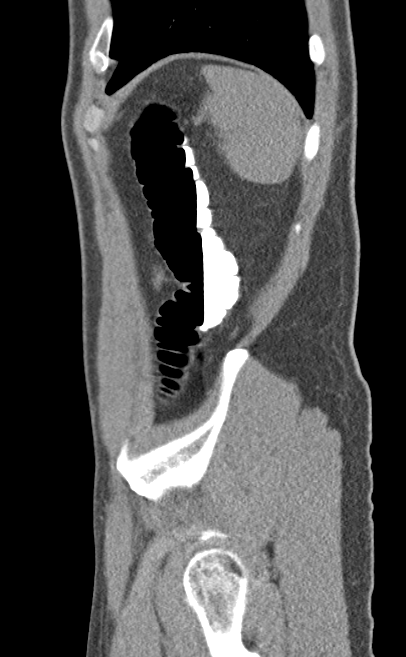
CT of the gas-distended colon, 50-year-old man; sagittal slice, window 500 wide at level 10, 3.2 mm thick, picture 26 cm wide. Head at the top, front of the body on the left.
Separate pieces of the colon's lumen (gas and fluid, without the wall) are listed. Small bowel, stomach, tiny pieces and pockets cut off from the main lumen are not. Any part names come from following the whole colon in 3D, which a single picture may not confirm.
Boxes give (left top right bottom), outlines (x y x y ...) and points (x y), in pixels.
Position: supine (face up), as the fluid layers on the back side.
The plane lies 11 cm left of the midline. 2 separate pieces of colon lumen.
1. Descending colon near the splenic flexure: outline (150 111 166 115 166 123 185 137 198 179 207 190 209 226 237 267 234 303 217 324 208 325 205 330 196 329 202 326 198 323 192 326 190 330 196 336 183 349 161 346 166 343 156 335 157 329 167 328 158 323 165 318 162 307 169 301 178 305 177 292 193 295 194 291 189 286 193 281 178 278 156 245 154 209 145 194 146 184 137 173 133 130); 3.6 cm wide; about 30% fluid, tagged (1060 HU), fluid at outline (183 137 194 160 193 165 197 167 198 179 207 190 209 226 221 241 222 249 233 256 237 267 234 303 217 324 208 325 205 330 196 329 202 326 203 316 202 256 200 234 195 230 195 189 191 170 183 166 184 145 180 143).
2. Sigmoid-descending junction: (161 352 183 364); 0.6 cm wide; no fluid.